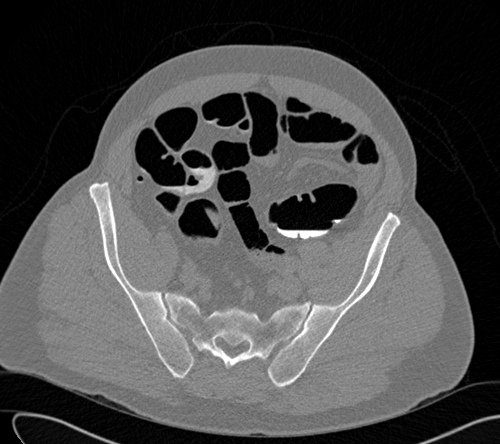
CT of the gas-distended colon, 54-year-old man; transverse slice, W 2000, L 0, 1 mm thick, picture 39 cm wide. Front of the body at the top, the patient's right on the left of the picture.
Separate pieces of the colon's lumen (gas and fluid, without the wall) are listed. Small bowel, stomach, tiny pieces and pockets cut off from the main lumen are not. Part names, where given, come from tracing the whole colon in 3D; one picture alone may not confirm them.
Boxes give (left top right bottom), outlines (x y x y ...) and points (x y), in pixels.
The fluid lies against the posterior wall of the bowel, so the patient is supine (face up).
The slice lies about 7 cm below the top of the iliac crests. Colon lumen: 2 pieces.
| Part | Side | Place | Width | Content |
| --- | --- | --- | --- | --- |
| sigmoid colon | on the patient's right | (179 199 216 236) | 2.1 cm | gas only |
| sigmoid colon | on the patient's left | outline (331 184 346 185 355 191 355 200 341 221 331 219 327 231 316 236 291 237 278 231 275 225 278 223 270 218 270 209 274 203 279 206 293 196 300 202 303 194 307 194 314 203 316 197 312 192) | 2.8 cm | about 10% fluid, tagged bright, near 1140 HU, up to 9 mm deep, fluid at (277 226 327 237) |